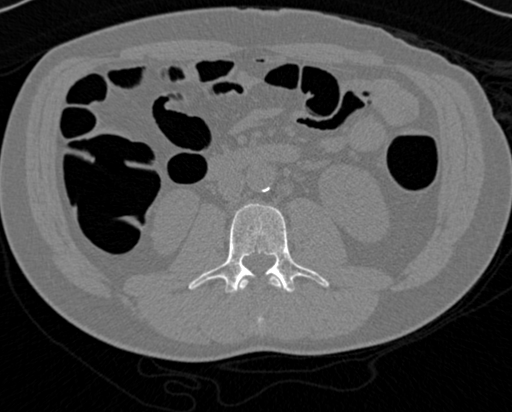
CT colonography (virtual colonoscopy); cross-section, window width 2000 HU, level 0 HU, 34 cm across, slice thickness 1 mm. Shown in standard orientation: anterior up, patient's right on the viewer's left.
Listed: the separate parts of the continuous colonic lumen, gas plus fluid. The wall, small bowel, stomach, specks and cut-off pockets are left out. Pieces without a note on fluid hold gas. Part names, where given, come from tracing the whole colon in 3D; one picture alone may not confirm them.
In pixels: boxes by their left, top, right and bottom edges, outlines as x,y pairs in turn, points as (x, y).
Position: prone, as the fluid layers on the anterior side.
Height: about 5 cm above the top of the iliac crests. Colon lumen: 2 pieces.
1. Ascending colon near the cecum, on the patient's right: (l=64, t=135, r=159, b=253); 3.9 cm wide.
2. Descending colon, on the patient's left: (l=387, t=128, r=436, b=189); 3.3 cm wide; about 10% fluid, not tagged, about 30 HU, up to 7 mm deep, fluid at (l=398, t=128, r=430, b=137).